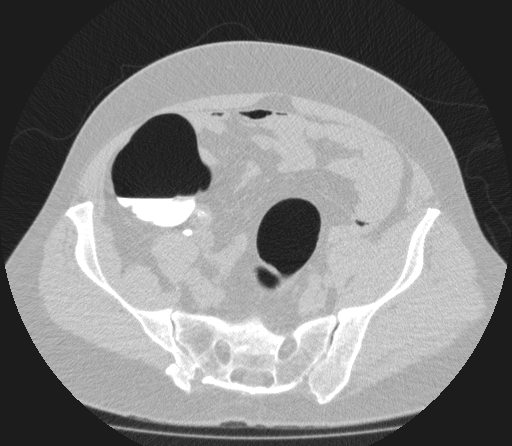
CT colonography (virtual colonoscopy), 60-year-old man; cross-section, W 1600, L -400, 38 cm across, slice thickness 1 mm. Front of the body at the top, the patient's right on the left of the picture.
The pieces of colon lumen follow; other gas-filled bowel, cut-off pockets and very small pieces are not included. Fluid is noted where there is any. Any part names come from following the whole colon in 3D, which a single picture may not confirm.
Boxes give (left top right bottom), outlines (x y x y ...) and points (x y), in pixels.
The fluid lies against the back wall of the bowel, so the patient is supine (face up).
Height: about 7 cm below the iliac crests. The open lumen of the colon shows in 3 places.
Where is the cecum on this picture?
On the patient's right, (112 114 210 227), 5.7 cm wide, 20% of it is fluid, contrast-tagged, about 1140 HU, up to 25 mm deep, fluid at (118 194 185 227).
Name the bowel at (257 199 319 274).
Sigmoid colon near the rectum, 4.3 cm wide.
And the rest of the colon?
Upper rectum or lowest sigmoid colon, near the midline, (258 270 276 286), 0.8 cm wide.